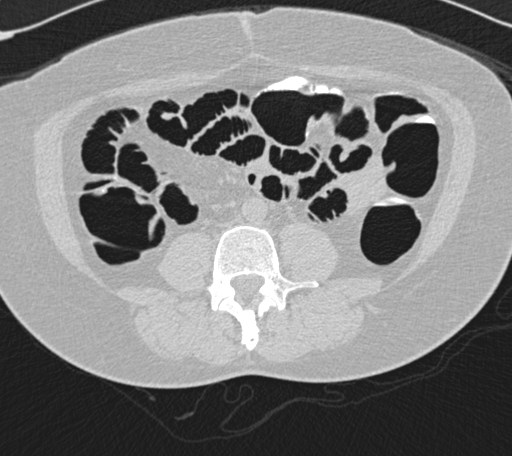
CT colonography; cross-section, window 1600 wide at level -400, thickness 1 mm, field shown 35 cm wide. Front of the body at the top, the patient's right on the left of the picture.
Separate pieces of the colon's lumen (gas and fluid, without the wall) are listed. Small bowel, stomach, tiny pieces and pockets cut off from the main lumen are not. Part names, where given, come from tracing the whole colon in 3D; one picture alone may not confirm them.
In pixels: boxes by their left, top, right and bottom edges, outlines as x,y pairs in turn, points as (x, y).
The fluid lies against the front wall of the bowel, so the patient is prone (face down).
Level: about 3 cm above the top of the iliac crests. The open lumen of the colon shows in 7 places.
1. Ascending colon near the right colic (hepatic) flexure, on the patient's right: outline (122,187,132,191,139,205,150,205,155,210,147,221,148,240,153,239,159,220,164,225,163,234,156,245,140,249,137,258,109,263,99,256,95,244,118,246,89,230,81,213,80,198,87,194,100,197,109,188); 3.5 cm wide; gas-filled, no fluid.
2. Ascending colon, on the patient's right: (l=84, t=180, r=109, b=189); 0.4 cm wide; filled with gas.
3. Transverse colon, on the patient's left: outline (290,77,301,77,312,85,337,89,342,98,338,112,325,110,317,118,314,113,311,114,305,123,303,141,294,145,282,143,269,135,252,111,254,101,265,89); 3.6 cm wide; about 20% fluid, tagged bright, near 800 HU, up to 14 mm deep, fluid at (l=264, t=77, r=340, b=96).
4. Transverse colon, on the patient's left: outline (354,109,359,109,362,111,363,117,367,121,365,127,366,131,361,136,350,139,347,136,335,131,336,127,341,122,343,117,351,113); 1.7 cm wide; filled with gas.
5. Descending colon, on the patient's left: (l=361, t=197, r=420, b=264); 3.7 cm wide; fluid fills about 5%, tagged (310 HU), up to 7 mm deep, fluid at (l=376, t=197, r=404, b=206).
6. Transverse colon, on the patient's left: outline (391,92,395,92,397,96,403,98,415,100,424,107,426,111,412,114,401,113,391,122,388,129,382,131,376,121,376,100,379,97,389,96); 1.8 cm wide; gas-filled, no fluid.
7. Transverse colon, on the patient's left: (l=382, t=115, r=438, b=196); 3.2 cm wide; under 5% fluid, tagged (830 HU), up to 7 mm deep, fluid at (l=417, t=115, r=433, b=124).